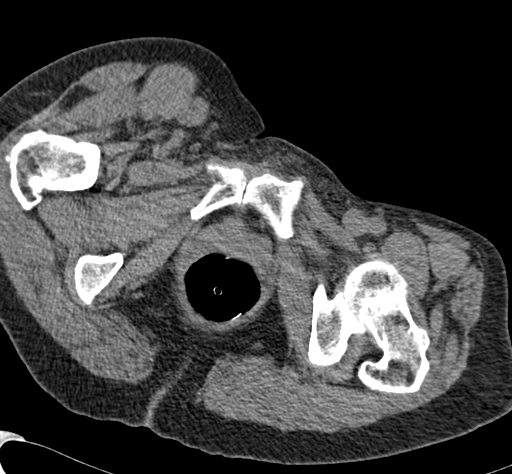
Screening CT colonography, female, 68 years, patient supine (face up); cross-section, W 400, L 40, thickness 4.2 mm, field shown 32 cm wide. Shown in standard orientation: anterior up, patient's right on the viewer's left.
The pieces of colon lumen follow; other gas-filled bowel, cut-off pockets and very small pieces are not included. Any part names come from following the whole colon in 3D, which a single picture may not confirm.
Positions are pixels; a box gives two corners and an outline is an SVG path.
Height: about 18 cm below the top of the iliac crests. Colon lumen: one piece.
| Part | Place | Width | Content |
| --- | --- | --- | --- |
| rectum | x1=187 y1=256 x2=258 y2=319 | 3.6 cm | gas only |